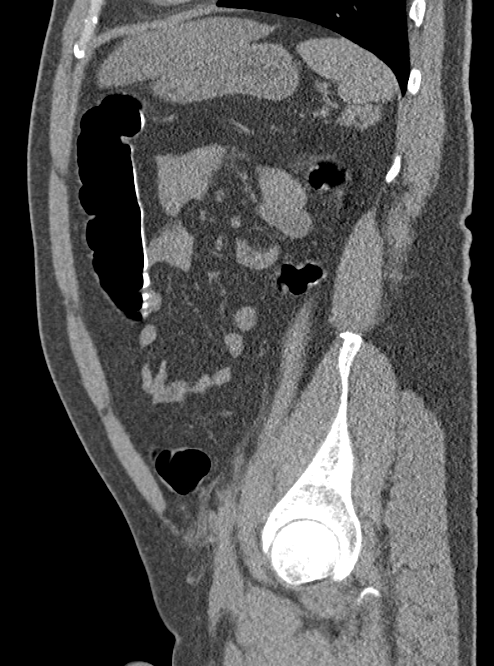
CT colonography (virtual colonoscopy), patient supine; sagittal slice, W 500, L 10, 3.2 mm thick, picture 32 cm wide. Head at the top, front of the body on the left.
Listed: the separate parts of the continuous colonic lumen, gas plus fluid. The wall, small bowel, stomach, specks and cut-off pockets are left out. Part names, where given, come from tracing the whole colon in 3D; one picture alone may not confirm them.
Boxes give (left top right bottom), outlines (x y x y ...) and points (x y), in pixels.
The plane lies 7 cm left of the midline. Colon lumen: 5 pieces.
1. Transverse colon near the splenic flexure: (78 96 148 309); 3.3 cm wide; under 5% fluid, tagged bright, near 520 HU, up to 6 mm deep, fluid at (141 237 145 252), (140 255 148 288) and (140 294 147 307).
2. Sigmoid colon: (157 452 167 476); 0.6 cm wide; gas only.
3. Sigmoid colon: (168 451 209 492); 2.0 cm wide; no fluid.
4. Descending colon: outline (285 267 290 267 297 270 298 272 299 270 307 267 313 267 319 270 319 274 314 279 310 279 309 281 307 281 302 291 296 293 292 291 290 285 283 278 283 272); 1.1 cm wide; gas only.
5. Descending colon: (311 169 331 186); 0.8 cm wide; gas only.